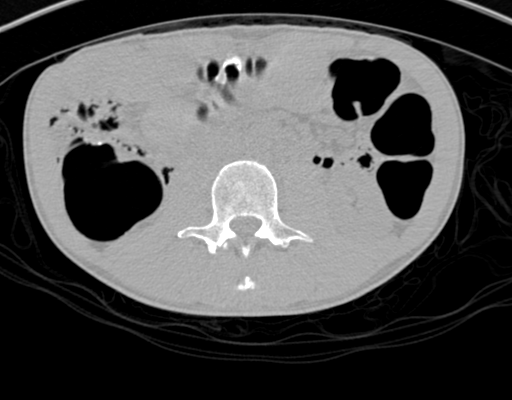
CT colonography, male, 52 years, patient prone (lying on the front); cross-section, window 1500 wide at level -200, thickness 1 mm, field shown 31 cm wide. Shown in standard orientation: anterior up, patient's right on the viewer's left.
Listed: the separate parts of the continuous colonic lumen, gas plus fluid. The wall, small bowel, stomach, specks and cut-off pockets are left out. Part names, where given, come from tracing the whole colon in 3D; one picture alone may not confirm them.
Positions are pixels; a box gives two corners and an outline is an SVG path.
Level: about 5 cm above the top of the iliac crests. 4 separate pieces of colon lumen.
| Part | Side | Place | Width | Content |
| --- | --- | --- | --- | --- |
| ascending colon | on the patient's right | x1=63 y1=144 x2=161 y2=240 | 4.6 cm | no fluid |
| transverse colon | on the patient's left | x1=330 y1=59 x2=399 y2=119 | 2.6 cm | gas-filled, no fluid |
| transverse colon | on the patient's left | x1=371 y1=94 x2=433 y2=155 | 3.1 cm | filled with gas |
| descending colon | on the patient's left | x1=377 y1=161 x2=431 y2=218 | 2.7 cm | filled with gas |